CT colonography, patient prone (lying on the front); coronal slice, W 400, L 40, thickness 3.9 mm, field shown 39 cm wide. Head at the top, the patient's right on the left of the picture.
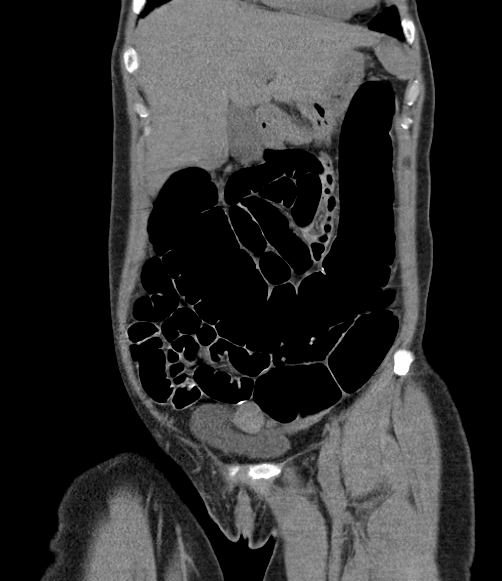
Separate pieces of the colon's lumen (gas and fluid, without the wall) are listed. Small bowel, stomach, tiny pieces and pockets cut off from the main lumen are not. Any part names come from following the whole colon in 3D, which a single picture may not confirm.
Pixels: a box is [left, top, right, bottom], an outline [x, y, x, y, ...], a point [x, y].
3 separate pieces of colon lumen.
Transverse colon, across the midline, at outline [369, 83, 387, 88, 392, 100, 386, 133, 393, 253, 384, 264, 386, 282, 355, 315, 305, 341, 280, 340, 266, 350, 221, 335, 216, 327, 221, 319, 211, 323, 201, 317, 195, 306, 203, 298, 189, 301, 176, 283, 183, 274, 173, 277, 168, 271, 163, 257, 172, 248, 161, 254, 155, 249, 150, 221, 163, 190, 181, 172, 203, 172, 207, 178, 198, 182, 213, 184, 216, 202, 196, 213, 222, 211, 236, 250, 251, 259, 266, 286, 265, 303, 275, 288, 286, 285, 297, 299, 305, 279, 329, 277, 323, 263, 340, 234, 343, 211, 342, 130, 355, 95]: 5.0 cm wide, gas only. Sigmoid colon, near the midline, at [255, 365, 339, 421]: 3.1 cm wide, gas only. Sigmoid-descending junction, on the patient's left, at outline [378, 312, 387, 312, 395, 319, 393, 338, 369, 376, 357, 387, 346, 390, 331, 368, 330, 358, 361, 317]: 3.4 cm wide, filled with gas.